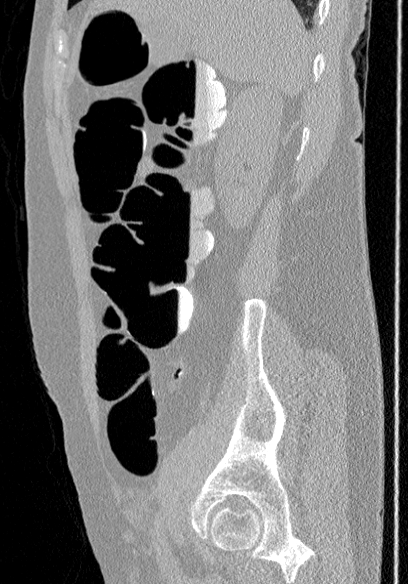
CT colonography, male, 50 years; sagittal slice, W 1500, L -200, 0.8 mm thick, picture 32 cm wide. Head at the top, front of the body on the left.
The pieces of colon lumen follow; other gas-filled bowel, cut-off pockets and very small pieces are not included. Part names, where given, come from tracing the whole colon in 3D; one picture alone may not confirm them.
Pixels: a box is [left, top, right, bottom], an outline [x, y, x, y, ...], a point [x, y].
Position: supine (lying on the back), as the fluid layers on the posterior side.
The plane lies 8 cm right of the midline. 10 separate pieces of colon lumen.
1. Colonic loop: [74, 98, 143, 221]; 5.0 cm wide; gas-filled; some tagged residue lies along the wall.
2. Colonic loop: [79, 11, 147, 85]; 4.7 cm wide; no fluid.
3. Colonic loop: outline [153, 173, 174, 177, 184, 193, 210, 190, 214, 196, 214, 209, 204, 219, 204, 226, 213, 236, 213, 247, 193, 265, 194, 275, 181, 282, 147, 283, 150, 296, 184, 287, 193, 299, 187, 328, 157, 347, 135, 339, 124, 311, 91, 274, 93, 267, 107, 273, 116, 271, 114, 266, 93, 259, 94, 249, 102, 246, 100, 237, 110, 225, 124, 226, 137, 244, 145, 243, 127, 224, 140, 225, 143, 221, 126, 220, 120, 211, 135, 187, 143, 185, 159, 197, 164, 195, 146, 181]; 4.9 cm wide; about 20% fluid, tagged (220 HU), up to 24 mm deep, fluid at [184, 190, 214, 280] and [176, 287, 193, 333].
4. Colonic loop: [96, 334, 148, 400]; 3.3 cm wide; gas only.
5. Colonic loop: outline [110, 306, 114, 310, 119, 319, 119, 327, 112, 328, 104, 324, 103, 321, 106, 310]; 1.1 cm wide; no fluid.
6. Colonic loop: [107, 379, 156, 474]; 3.5 cm wide; no fluid.
7. Colonic loop: [142, 60, 228, 125]; 3.8 cm wide; 40% of it is fluid, tagged bright, near 430 HU, up to 28 mm deep, fluid at [193, 66, 228, 125].
8. Colonic loop: [153, 144, 182, 167]; 1.6 cm wide; gas only.
9. Colonic loop: [165, 134, 185, 147]; 0.5 cm wide; no fluid.
10. Colonic loop: outline [178, 127, 190, 131, 215, 130, 216, 136, 208, 140, 207, 143, 193, 148, 190, 144, 193, 139, 186, 139, 180, 136, 176, 132, 176, 129]; 1.2 cm wide; about 70% fluid, contrast-tagged, about 220 HU, up to 21 mm deep, fluid at [190, 130, 216, 148].